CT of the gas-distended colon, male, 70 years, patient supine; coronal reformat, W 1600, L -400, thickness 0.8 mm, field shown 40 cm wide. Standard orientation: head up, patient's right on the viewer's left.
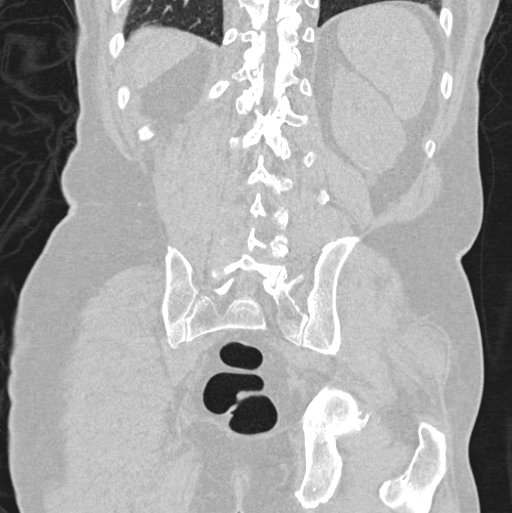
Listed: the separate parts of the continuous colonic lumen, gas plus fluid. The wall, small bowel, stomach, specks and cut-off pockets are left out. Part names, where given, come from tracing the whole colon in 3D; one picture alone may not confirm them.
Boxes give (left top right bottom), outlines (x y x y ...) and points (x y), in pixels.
The open lumen of the colon shows in 3 places.
Rectum near the sigmoid colon, near the midline, at outline (221 373 255 375 262 381 262 386 259 389 238 390 235 394 235 402 224 412 215 413 206 407 204 391 209 380): 2.5 cm wide, filled with gas. Upper rectum or lowest sigmoid colon, near the midline, at (220 343 261 369): 1.8 cm wide, no fluid. Rectum, near the midline, at (230 396 276 433): 2.8 cm wide, gas-filled, no fluid.